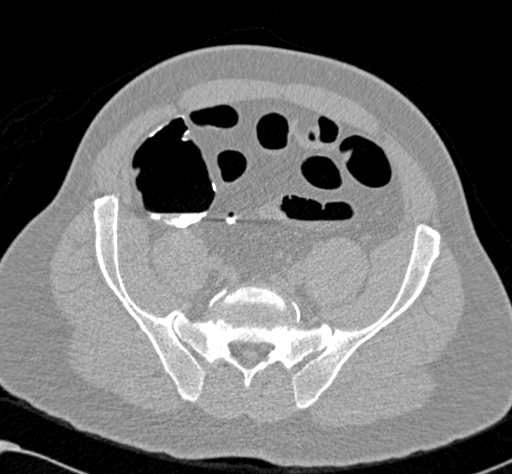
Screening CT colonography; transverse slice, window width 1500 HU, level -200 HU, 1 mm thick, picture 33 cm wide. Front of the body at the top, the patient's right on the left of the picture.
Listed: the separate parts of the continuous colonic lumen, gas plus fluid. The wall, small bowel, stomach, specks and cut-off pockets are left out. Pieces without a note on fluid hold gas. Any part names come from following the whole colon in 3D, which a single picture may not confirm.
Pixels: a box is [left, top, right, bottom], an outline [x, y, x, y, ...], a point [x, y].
The fluid lies against the back wall of the bowel, so the patient is supine (lying on the back).
The slice lies about 4 cm below the iliac crests. 2 separate pieces of colon lumen.
1. Cecum, on the patient's right: [133, 118, 213, 228]; 4.4 cm wide; 10% of it is fluid, contrast-tagged, about 1440 HU, up to 12 mm deep, fluid at [149, 210, 206, 228].
2. Sigmoid-descending junction, on the patient's left: [340, 136, 390, 186]; 2.4 cm wide.
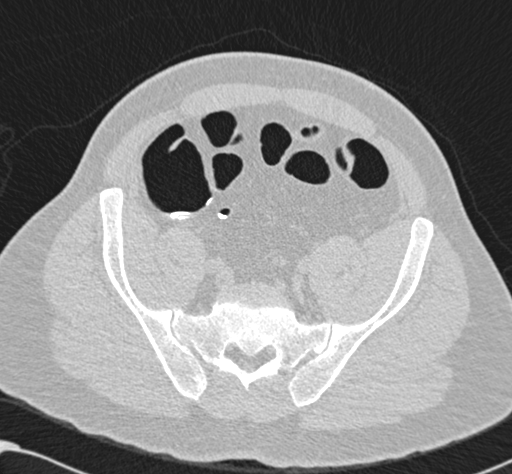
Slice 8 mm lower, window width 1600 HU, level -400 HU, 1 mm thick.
Colon lumen: 2 pieces.
1. Cecum, on the patient's right: [143, 124, 210, 218]; 3.8 cm wide; 5% of it is fluid, contrast-tagged, about 1020 HU, up to 5 mm deep, fluid at [167, 211, 191, 218].
2. Sigmoid-descending junction, on the patient's left: [348, 139, 387, 187]; 2.2 cm wide.
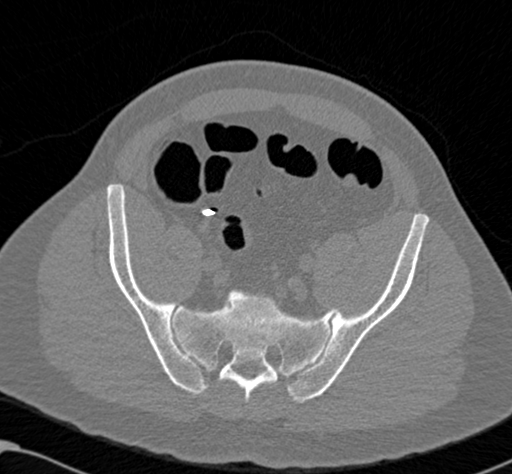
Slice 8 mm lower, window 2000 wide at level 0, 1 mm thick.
3 separate pieces of colon lumen.
1. Cecum, on the patient's right: [155, 142, 200, 201]; 2.8 cm wide.
2. Rectosigmoid region, near the midline: [223, 216, 243, 248]; 1.1 cm wide.
3. Sigmoid-descending junction, on the patient's left: outline [337, 139, 347, 139, 352, 144, 356, 143, 356, 152, 364, 147, 375, 154, 381, 169, 380, 181, 375, 186, 370, 187, 366, 181, 360, 183, 353, 172, 340, 176, 332, 168, 328, 159, 329, 148]; 1.9 cm wide.